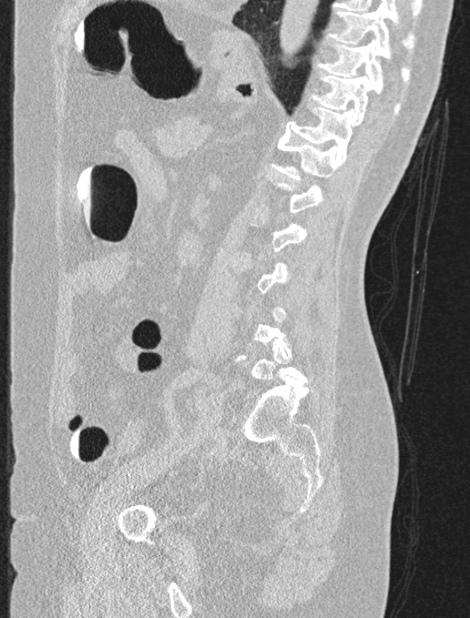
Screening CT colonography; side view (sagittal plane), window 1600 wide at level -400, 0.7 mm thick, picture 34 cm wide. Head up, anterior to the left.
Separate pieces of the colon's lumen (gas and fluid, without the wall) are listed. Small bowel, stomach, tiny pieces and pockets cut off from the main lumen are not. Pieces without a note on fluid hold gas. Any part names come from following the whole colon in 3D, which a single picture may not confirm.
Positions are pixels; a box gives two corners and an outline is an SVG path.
Position: prone, as the fluid layers on the anterior side.
The plane lies 2 cm left of the midline. 3 separate pieces of colon lumen.
1. Colon: x1=71 y1=427 x2=107 y2=461; 2.2 cm wide; 20% of it is fluid, tagged (700 HU), up to 7 mm deep, fluid at x1=71 y1=432 x2=80 y2=458.
2. Colon: outline M129 0L148 4L160 13L173 41L182 45L191 68L200 73L194 86L179 97L157 98L139 86L131 63L134 54L129 46V32L122 26L117 30L123 49L119 69L99 70L79 51L75 34L80 23L98 7Z; 3.8 cm wide; under 5% fluid, tagged (750 HU), up to 8 mm deep, fluid at x1=75 y1=22 x2=85 y2=52.
3. Colon: x1=77 y1=165 x2=136 y2=241; 4.0 cm wide; about 20% fluid, tagged (510 HU), up to 13 mm deep, fluid at x1=77 y1=168 x2=94 y2=224.